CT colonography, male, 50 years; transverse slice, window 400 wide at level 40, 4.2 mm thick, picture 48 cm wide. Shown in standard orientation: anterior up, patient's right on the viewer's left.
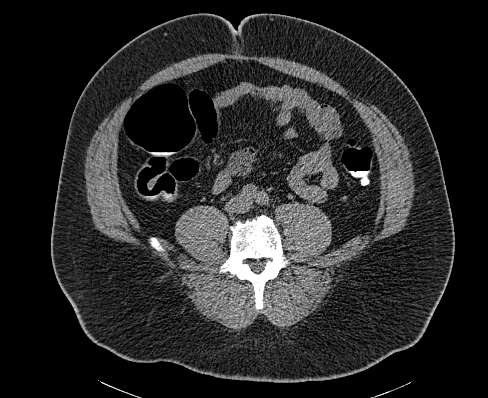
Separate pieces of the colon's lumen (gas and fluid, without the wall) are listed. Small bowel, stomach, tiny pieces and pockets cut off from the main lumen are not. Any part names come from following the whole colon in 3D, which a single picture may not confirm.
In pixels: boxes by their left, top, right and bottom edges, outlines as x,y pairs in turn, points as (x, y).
The fluid lies against the posterior wall of the bowel, so the patient is supine.
Level: at the top of the iliac crests. Colon lumen: 2 pieces.
Cecum, on the patient's right, at (l=125, t=85, r=194, b=150): 5.8 cm wide, gas-filled; some tagged residue lies along the wall. Descending colon, on the patient's left, at outline (363,148,368,148,371,153,368,160,367,172,364,176,364,184,362,184,361,177,355,176,350,172,350,170,343,160,344,156,349,151,353,150,353,152,357,154): 2.1 cm wide, fluid fills about 20%, tagged bright, near 430 HU, up to 13 mm deep, fluid at (l=350, t=170, r=367, b=182).